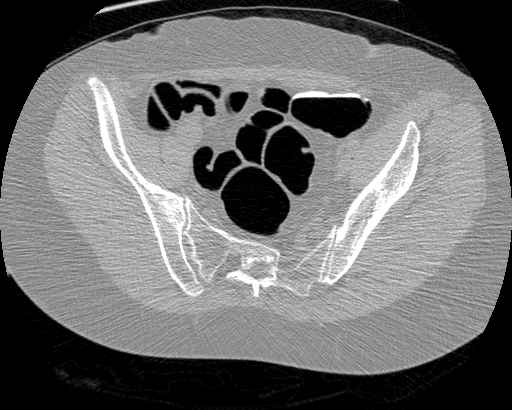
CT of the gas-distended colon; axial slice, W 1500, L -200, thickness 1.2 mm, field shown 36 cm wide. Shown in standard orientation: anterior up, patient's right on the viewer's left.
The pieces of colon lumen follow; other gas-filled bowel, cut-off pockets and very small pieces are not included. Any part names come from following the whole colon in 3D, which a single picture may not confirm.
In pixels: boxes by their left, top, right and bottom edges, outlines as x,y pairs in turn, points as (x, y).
The fluid lies against the front wall of the bowel, so the patient is prone (lying on the front).
Level: about 8 cm below the iliac crests. Colon lumen: 3 pieces.
1. Upper rectum or lowest sigmoid colon, near the midline: (l=221, t=167, r=288, b=234); 3.9 cm wide; filled with gas.
2. Sigmoid colon, on the patient's left: outline (286,126,294,129,307,142,307,146,300,147,300,153,311,154,313,157,306,188,299,194,290,190,279,175,265,166,265,153,270,139); 2.6 cm wide; filled with gas.
3. Sigmoid colon, on the patient's left: (l=291, t=92, r=370, b=137); 2.9 cm wide; 15% of it is fluid, contrast-tagged, about 800 HU, fluid at (l=294, t=92, r=366, b=102).